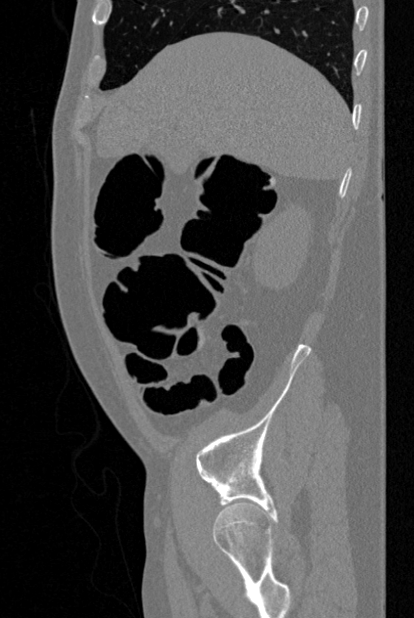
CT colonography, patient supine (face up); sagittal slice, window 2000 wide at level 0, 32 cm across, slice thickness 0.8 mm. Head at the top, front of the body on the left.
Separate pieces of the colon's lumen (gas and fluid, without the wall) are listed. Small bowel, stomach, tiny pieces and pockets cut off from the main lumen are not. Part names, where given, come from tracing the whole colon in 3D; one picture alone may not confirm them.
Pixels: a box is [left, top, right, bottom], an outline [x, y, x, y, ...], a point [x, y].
The plane lies 10 cm right of the midline. Colon lumen: 7 pieces.
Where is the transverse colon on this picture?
[95, 155, 163, 257], 4.5 cm wide, filled with gas.
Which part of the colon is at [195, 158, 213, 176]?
Right colic (hepatic) flexure, 0.6 cm wide, filled with gas.
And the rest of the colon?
Stretch from the ascending colon to the cecum, outline [172, 254, 180, 257, 196, 276, 211, 295, 214, 306, 202, 318, 198, 311, 189, 312, 182, 326, 152, 326, 152, 332, 175, 338, 167, 356, 154, 358, 136, 344, 114, 336, 105, 320, 103, 299, 111, 282, 121, 292, 129, 291, 118, 274, 126, 267, 137, 272, 141, 257], 5.1 cm wide, gas only.
Cecum, [177, 327, 204, 354], 1.5 cm wide, fluid fills about 25%, about 140 HU, up to 7 mm deep, fluid at [196, 328, 204, 347].
Right colic (hepatic) flexure running into the ascending colon, outline [222, 156, 254, 165, 269, 176, 268, 180, 275, 180, 261, 187, 274, 191, 274, 206, 267, 213, 256, 214, 260, 224, 243, 242, 232, 266, 185, 250, 181, 245, 188, 221, 198, 220, 198, 211, 211, 211, 200, 196, 205, 192, 203, 184], 4.4 cm wide, a little fluid, contrast-tagged, about 310 HU, up to 6 mm deep, fluid at [268, 178, 275, 183].
Ascending colon, [190, 258, 225, 278], 0.4 cm wide, no fluid.
Ascending colon, [203, 273, 222, 292], 0.5 cm wide, filled with gas.